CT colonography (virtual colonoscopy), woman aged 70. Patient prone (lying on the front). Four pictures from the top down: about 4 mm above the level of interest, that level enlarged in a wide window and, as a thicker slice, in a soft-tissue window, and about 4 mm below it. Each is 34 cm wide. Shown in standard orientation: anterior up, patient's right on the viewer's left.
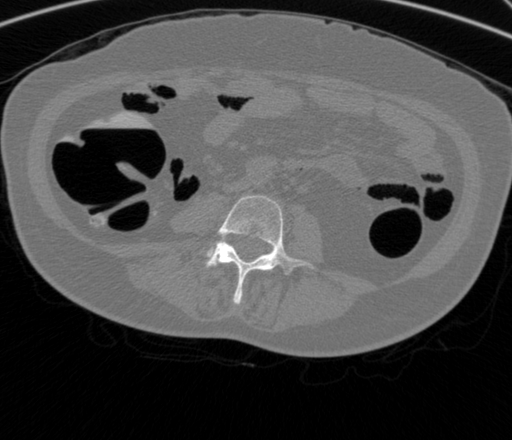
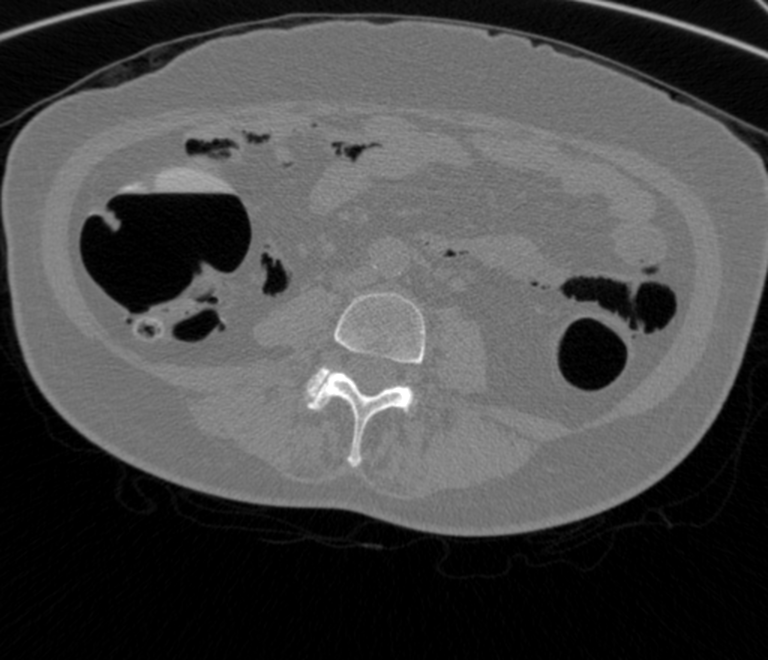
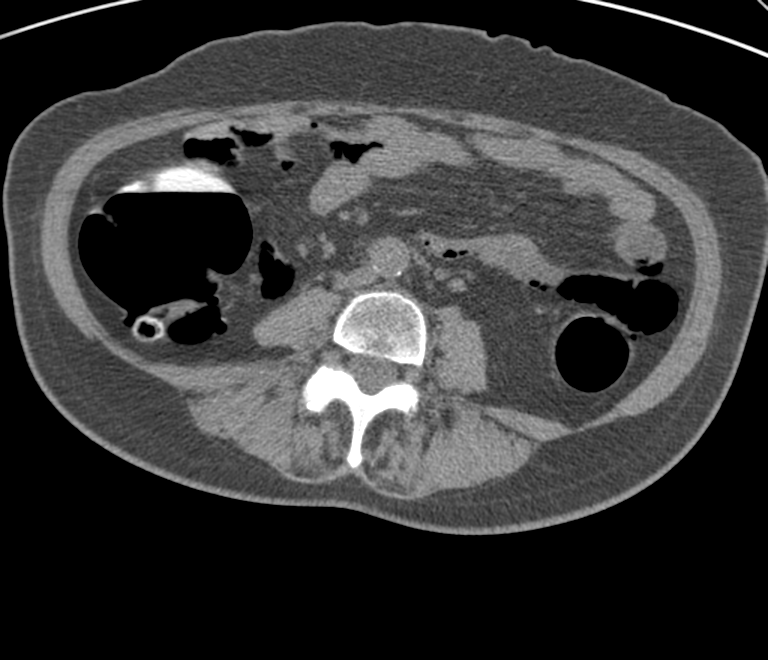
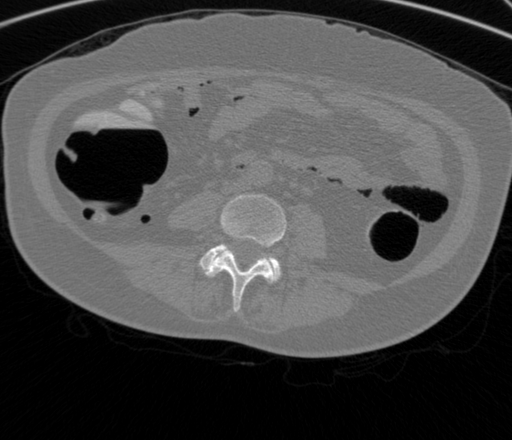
Height: about 2 cm above the iliac crests.
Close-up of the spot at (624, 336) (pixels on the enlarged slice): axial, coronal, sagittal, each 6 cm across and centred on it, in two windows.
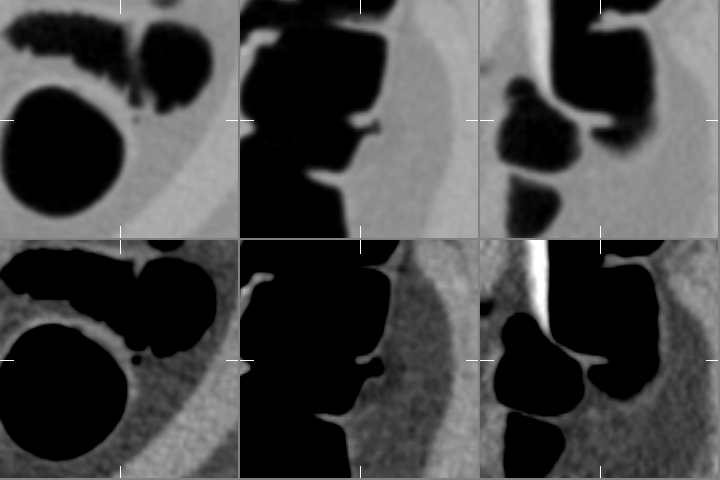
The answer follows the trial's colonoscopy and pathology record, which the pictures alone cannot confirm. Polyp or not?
No polyp was recorded on CT colonography or optical colonoscopy, so a look-alike is likely.